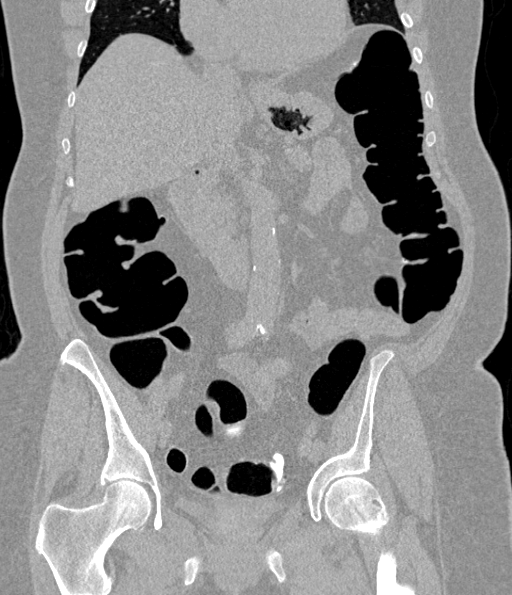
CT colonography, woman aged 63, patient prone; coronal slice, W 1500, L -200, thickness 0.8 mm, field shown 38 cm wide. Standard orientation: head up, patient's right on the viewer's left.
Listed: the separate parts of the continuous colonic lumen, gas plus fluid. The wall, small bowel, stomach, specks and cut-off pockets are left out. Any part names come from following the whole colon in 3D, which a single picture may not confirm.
Pixels: a box is [left, top, right, bottom], an outline [x, y, x, y, ...], a point [x, y].
7 separate pieces of colon lumen.
1. Stretch from the right colic (hepatic) flexure to the upper cecum or lowest ascending colon, on the patient's right: outline [139, 197, 164, 221, 151, 239, 113, 238, 133, 248, 120, 266, 128, 270, 145, 254, 163, 254, 175, 272, 161, 284, 182, 278, 186, 300, 172, 321, 108, 336, 79, 306, 90, 301, 102, 313, 119, 306, 98, 301, 99, 288, 80, 298, 71, 293, 65, 257, 85, 252, 79, 247, 65, 252, 64, 242, 90, 213, 114, 202, 124, 213]; 3.9 cm wide; gas-filled, no fluid.
2. Cecum, on the patient's right: [110, 338, 165, 387]; 3.2 cm wide; no fluid.
3. Sigmoid colon, near the midline: [208, 381, 245, 422]; 1.9 cm wide; filled with gas.
4. Sigmoid colon, near the midline: [228, 462, 281, 495]; 2.2 cm wide; about 15% fluid, tagged (1000 HU), fluid at [269, 464, 281, 490].
5. Sigmoid-descending junction, on the patient's left: outline [346, 340, 360, 342, 364, 347, 364, 354, 354, 378, 333, 410, 330, 413, 319, 413, 308, 401, 312, 376, 322, 366, 330, 363, 330, 353, 339, 343]; 2.6 cm wide; filled with gas.
6. Left colic (splenic) flexure running into the transverse colon, on the patient's left: outline [380, 31, 399, 34, 409, 53, 407, 69, 416, 75, 422, 115, 416, 120, 422, 123, 416, 155, 428, 167, 415, 178, 431, 179, 430, 191, 439, 193, 441, 203, 434, 211, 445, 216, 436, 226, 455, 231, 458, 244, 446, 252, 462, 252, 448, 301, 413, 322, 403, 317, 403, 268, 429, 258, 406, 258, 400, 244, 430, 234, 395, 233, 383, 221, 383, 208, 398, 200, 380, 202, 363, 176, 369, 165, 379, 164, 367, 159, 377, 145, 363, 146, 354, 127, 355, 117, 369, 111, 348, 112, 335, 94, 338, 81, 359, 65, 370, 38]; 4.5 cm wide; gas, with bright residue at its wall.
7. Transverse colon, on the patient's left: [375, 277, 397, 311]; 1.6 cm wide; gas only.